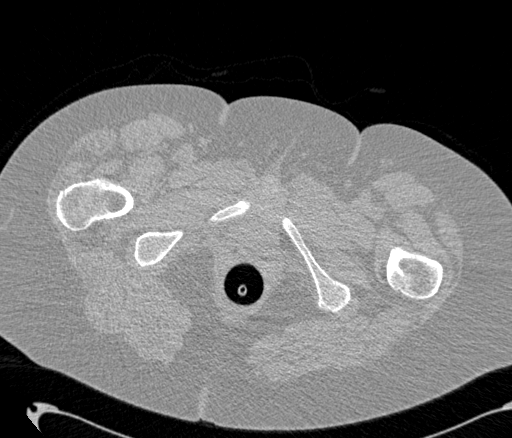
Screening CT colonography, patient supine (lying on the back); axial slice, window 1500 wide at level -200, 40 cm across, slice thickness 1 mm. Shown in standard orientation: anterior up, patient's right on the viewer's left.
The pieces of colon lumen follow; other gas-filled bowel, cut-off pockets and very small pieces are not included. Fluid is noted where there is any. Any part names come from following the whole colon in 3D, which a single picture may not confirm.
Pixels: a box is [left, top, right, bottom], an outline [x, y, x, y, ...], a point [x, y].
Height: about 18 cm below the top of the iliac crests. One piece of colon lumen.
Rectum, near the midline, at [225, 265, 262, 303]: 2.8 cm wide.